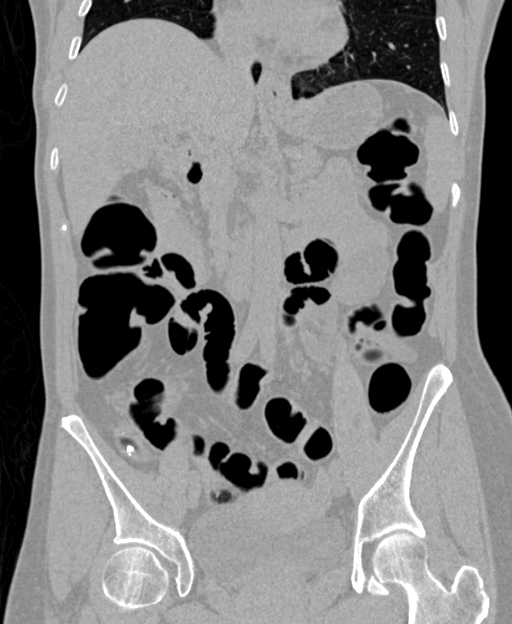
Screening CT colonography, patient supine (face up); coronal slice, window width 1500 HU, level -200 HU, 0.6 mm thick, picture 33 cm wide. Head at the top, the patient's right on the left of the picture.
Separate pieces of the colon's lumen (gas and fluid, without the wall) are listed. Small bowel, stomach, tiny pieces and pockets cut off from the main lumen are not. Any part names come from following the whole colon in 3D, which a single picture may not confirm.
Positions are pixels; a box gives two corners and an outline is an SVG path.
9 separate pieces of colon lumen.
1. Colonic loop, on the patient's right: outline M113 274H132L145 285L161 286L172 296L173 303L154 323H148L134 305L127 324L130 329H140L138 343L104 374L91 376L79 351V319L88 310L79 303L80 286L90 277Z; 3.3 cm wide; gas only.
2. Colonic loop, on the patient's right: x1=82 y1=203 x2=155 y2=266; 3.0 cm wide; filled with gas.
3. Colonic loop, near the midline: x1=238 y1=364 x2=264 y2=408; 1.3 cm wide; filled with gas.
4. Colonic loop, near the midline: x1=265 y1=399 x2=304 y2=441; 1.5 cm wide; no fluid.
5. Colonic loop, on the patient's left: x1=305 y1=427 x2=331 y2=459; 1.4 cm wide; gas-filled, no fluid.
6. Colonic loop, on the patient's left: x1=358 y1=131 x2=418 y2=182; 2.5 cm wide; gas only.
7. Colonic loop, on the patient's left: outline M381 184L382 186L397 184L398 186L389 193L391 196L400 194L404 197H411L414 192L410 187L415 186L418 188L431 207L427 221L419 224L395 222L391 218L392 210L389 205L383 209L375 207L369 192L371 188Z; 1.8 cm wide; gas only.
8. Colonic loop, on the patient's left: x1=369 y1=364 x2=410 y2=411; 2.5 cm wide; gas only.
9. Colonic loop, on the patient's left: x1=392 y1=232 x2=429 y2=335; 2.0 cm wide; no fluid.